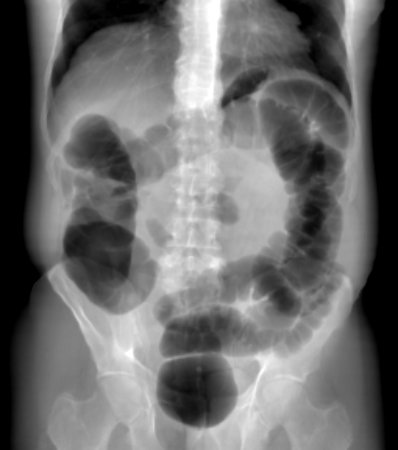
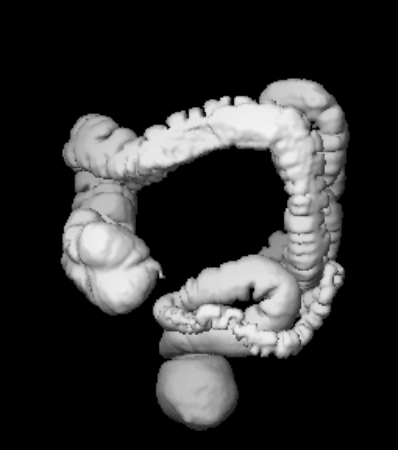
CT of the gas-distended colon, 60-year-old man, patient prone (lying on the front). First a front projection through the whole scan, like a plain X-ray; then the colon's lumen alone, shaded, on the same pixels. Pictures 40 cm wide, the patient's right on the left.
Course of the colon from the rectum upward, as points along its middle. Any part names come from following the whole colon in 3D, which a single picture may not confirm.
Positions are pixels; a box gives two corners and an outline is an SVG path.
Rectum: (x=201, y=420), (x=198, y=385), (x=194, y=348), (x=187, y=337).
Rectosigmoid region: (x=187, y=337), (x=209, y=329), (x=241, y=336).
Sigmoid colon: (x=241, y=336), (x=274, y=321), (x=278, y=286), (x=243, y=275), (x=207, y=290), (x=176, y=303), (x=173, y=319), (x=204, y=319), (x=235, y=316), (x=262, y=341), (x=297, y=340), (x=318, y=313), (x=328, y=279), (x=334, y=280), (x=307, y=305).
Sigmoid-descending junction: (x=307, y=305), (x=285, y=300), (x=269, y=278), (x=269, y=260).
Descending colon: (x=269, y=260), (x=299, y=234), (x=323, y=206), (x=333, y=170), (x=307, y=163), (x=290, y=154), (x=283, y=126), (x=278, y=110).
Left colic (splenic) flexure: (x=278, y=110), (x=305, y=97), (x=332, y=122), (x=332, y=142).
Transverse colon: (x=332, y=142), (x=317, y=178), (x=327, y=214), (x=321, y=247), (x=307, y=279), (x=302, y=266), (x=306, y=233), (x=305, y=196), (x=300, y=159), (x=282, y=125), (x=245, y=121), (x=205, y=130), (x=170, y=147), (x=140, y=166), (x=109, y=157).
Hepatic flexure: (x=109, y=157), (x=85, y=146), (x=102, y=156), (x=107, y=164).
Ascending colon: (x=107, y=164), (x=108, y=199), (x=102, y=226).
Upper cecum or lowest ascending colon: (x=102, y=226), (x=91, y=254).
Cecum: (x=91, y=254), (x=105, y=275), (x=113, y=279).
Centerline length 201 cm. It holds 2,640 mL of gas and 120 mL of fluid. Most fluid lies in the transverse colon (50 mL). Widest in the rectum, 5.5 cm. The splenic flexure is 16 cm and the hepatic flexure 11 cm above the top of the iliac crests. The transverse colon dips 2 cm below the top of the iliac crests.